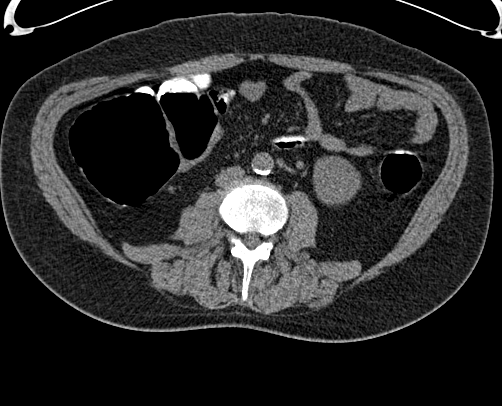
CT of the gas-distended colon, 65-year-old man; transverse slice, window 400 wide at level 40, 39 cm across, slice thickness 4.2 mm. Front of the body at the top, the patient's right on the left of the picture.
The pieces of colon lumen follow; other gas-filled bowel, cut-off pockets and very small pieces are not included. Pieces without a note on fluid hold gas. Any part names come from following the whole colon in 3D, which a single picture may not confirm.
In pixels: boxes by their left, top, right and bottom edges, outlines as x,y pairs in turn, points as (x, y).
The fluid lies against the anterior wall of the bowel, so the patient is prone (face down).
Level: about 3 cm above the top of the iliac crests. Colon lumen: 2 pieces.
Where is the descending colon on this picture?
On the patient's left, (l=382, t=155, r=418, b=190), 2.5 cm wide, gas-filled; some tagged residue lies along the wall.
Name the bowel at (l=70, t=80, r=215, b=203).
Stretch from the ascending colon to the cecum, 6.8 cm wide, 5% of it is fluid, tagged (610 HU), up to 16 mm deep, fluid at (l=135, t=80, r=196, b=100).